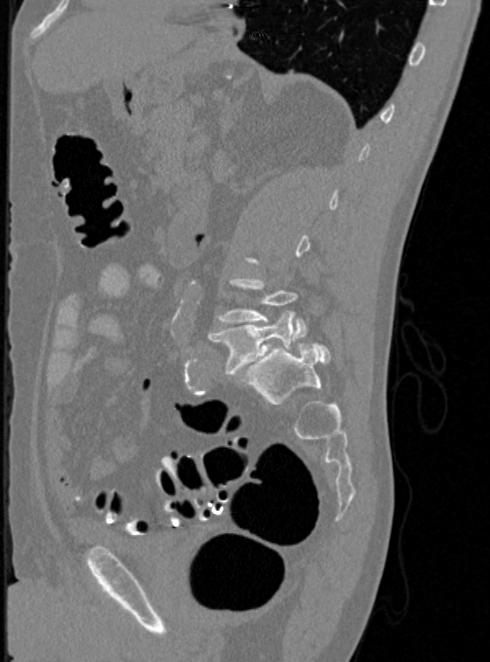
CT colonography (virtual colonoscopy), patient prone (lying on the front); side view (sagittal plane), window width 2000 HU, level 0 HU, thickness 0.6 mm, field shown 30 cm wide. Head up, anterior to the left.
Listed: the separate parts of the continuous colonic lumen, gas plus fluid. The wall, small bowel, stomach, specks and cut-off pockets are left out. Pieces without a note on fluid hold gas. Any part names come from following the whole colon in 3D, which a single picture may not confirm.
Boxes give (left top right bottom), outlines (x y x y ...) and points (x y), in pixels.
The plane lies 2 cm left of the midline. 8 separate pieces of colon lumen.
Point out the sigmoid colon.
Outline (182 457 187 457 188 459 191 459 193 462 201 482 198 488 189 488 186 484 183 483 180 478 177 468 168 469 162 463 162 461 176 461 176 463 179 464), 1.1 cm wide, 20% of it is fluid, tagged bright, near 630 HU, up to 10 mm deep, fluid at (162 461 177 469); (162 472 174 494), 0.6 cm wide, gas, with bright residue at its wall; (171 500 193 517), 0.7 cm wide, gas-filled; some tagged residue lies along the wall; (176 401 226 432), 1.8 cm wide; (204 447 243 486), 2.0 cm wide.
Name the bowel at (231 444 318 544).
Rectum near the sigmoid colon, 4.0 cm wide.
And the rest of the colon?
Transverse colon, outline (63 135 90 139 101 154 99 164 111 172 102 182 115 187 114 194 101 201 101 207 107 210 119 201 121 212 110 221 109 227 117 228 122 221 127 228 122 235 113 233 90 247 82 242 87 234 76 228 86 220 81 214 70 215 66 202 66 195 72 189 71 180 66 176 58 181 55 176 53 158 58 139), 2.5 cm wide, gas, with bright residue at its wall.
Rectum, (191 533 283 610), 4.5 cm wide.